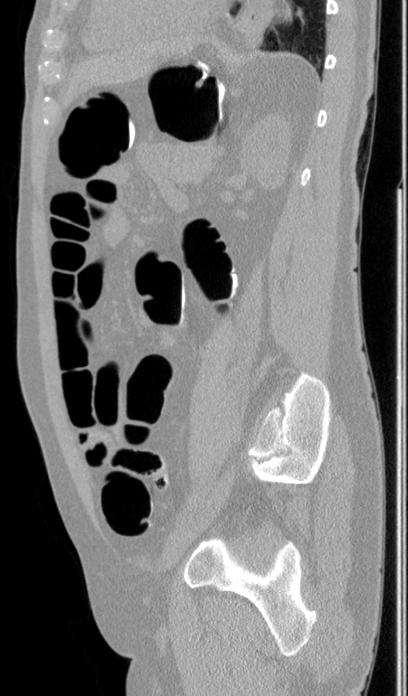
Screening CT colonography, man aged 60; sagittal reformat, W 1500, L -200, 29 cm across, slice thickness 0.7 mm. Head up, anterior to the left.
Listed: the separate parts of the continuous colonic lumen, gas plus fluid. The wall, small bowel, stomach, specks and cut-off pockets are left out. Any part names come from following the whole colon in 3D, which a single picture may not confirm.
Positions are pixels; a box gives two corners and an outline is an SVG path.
The fluid lies against the posterior wall of the bowel, so the patient is supine (face up).
The plane lies 5 cm left of the midline. Colon lumen: 7 pieces.
1. Loop of colon: x1=59 y1=93 x2=134 y2=177; 4.1 cm wide; a little fluid, tagged (990 HU), up to 5 mm deep, fluid at x1=128 y1=123 x2=134 y2=146.
2. Loop of colon: x1=102 y1=472 x2=149 y2=535; 3.3 cm wide; gas-filled, no fluid.
3. Loop of colon: x1=125 y1=425 x2=147 y2=443; 1.2 cm wide; no fluid.
4. Loop of colon: x1=127 y1=355 x2=170 y2=422; 2.5 cm wide; gas-filled, no fluid.
5. Loop of colon: x1=136 y1=253 x2=184 y2=324; 2.5 cm wide; 5% of it is fluid, contrast-tagged, about 440 HU, up to 5 mm deep, fluid at x1=178 y1=288 x2=184 y2=318.
6. Loop of colon: x1=149 y1=64 x2=224 y2=140; 3.6 cm wide; 10% of it is fluid, contrast-tagged, about 450 HU, up to 8 mm deep, fluid at x1=198 y1=64 x2=208 y2=77 and x1=214 y1=81 x2=224 y2=121.
7. Loop of colon: outline M198 219L206 220L209 224L207 227L214 228L218 234L214 242L223 243L222 252L233 266L236 285L234 292L227 297H208L186 261L183 245L185 229Z; 2.6 cm wide; 5% of it is fluid, contrast-tagged, about 520 HU, up to 6 mm deep, fluid at x1=228 y1=265 x2=236 y2=296.